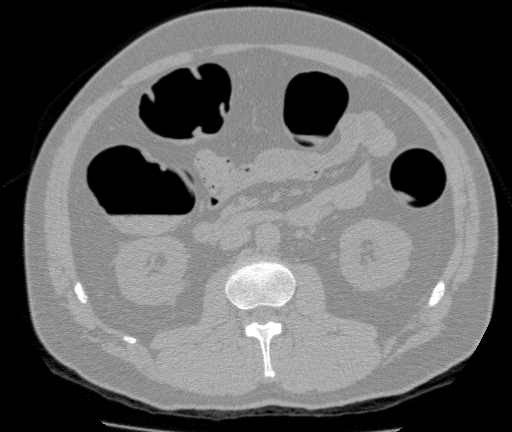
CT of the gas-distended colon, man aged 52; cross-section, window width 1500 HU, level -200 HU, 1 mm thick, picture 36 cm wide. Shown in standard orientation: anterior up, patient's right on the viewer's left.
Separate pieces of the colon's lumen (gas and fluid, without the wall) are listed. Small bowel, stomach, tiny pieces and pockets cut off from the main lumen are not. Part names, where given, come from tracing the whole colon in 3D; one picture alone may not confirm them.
Boxes give (left top right bottom), outlines (x y x y ...) and points (x y), in pixels.
The fluid lies against the back wall of the bowel, so the patient is supine (face up).
Height: about 7 cm above the top of the iliac crests. Colon lumen: 4 pieces.
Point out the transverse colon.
On the patient's right, (140 64 230 138), 3.8 cm wide, filled with gas; on the patient's left, (284 72 347 135), 4.2 cm wide, no fluid.
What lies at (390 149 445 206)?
Descending colon, 3.2 cm wide, no fluid.
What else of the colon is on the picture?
Ascending colon, on the patient's right, (87 146 194 238), 5.0 cm wide, fluid fills about 25%, untagged (40 HU), up to 18 mm deep, fluid at (106 213 189 238).
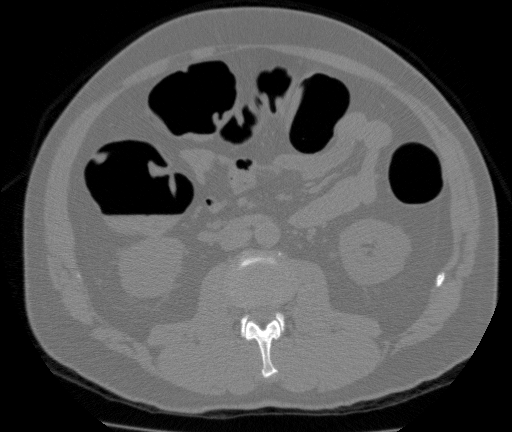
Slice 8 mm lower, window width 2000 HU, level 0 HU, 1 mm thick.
6 separate pieces of colon lumen.
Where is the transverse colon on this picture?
On the patient's right, (149 61 235 134), 4.0 cm wide, filled with gas; near the midline, outline (244 108 247 109 254 119 254 122 249 127 250 134 240 142 233 142 226 139 221 134 222 129 233 117 235 119 236 124 242 127 245 122 243 114), 1.2 cm wide, gas-filled, no fluid; near the midline, outline (277 68 285 72 285 74 289 78 289 83 282 94 276 95 274 97 273 111 271 109 268 94 265 91 261 91 258 87 258 77 263 72 270 73), 1.7 cm wide, gas only; on the patient's left, (290 74 348 152), 3.1 cm wide, filled with gas.
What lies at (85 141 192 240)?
Ascending colon, 4.5 cm wide, about 25% fluid, not tagged, about 40 HU, up to 20 mm deep, fluid at (102 213 184 240).
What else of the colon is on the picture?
Descending colon, on the patient's left, (389 143 441 203), 3.6 cm wide, gas only.
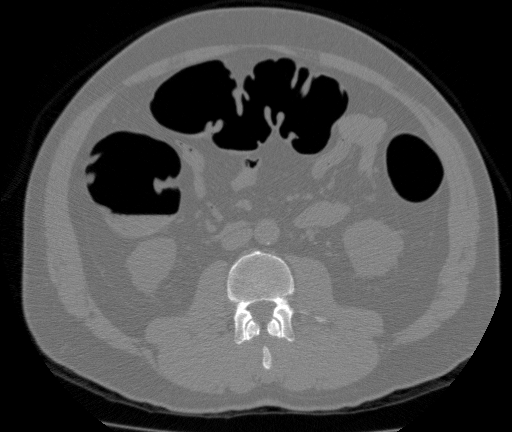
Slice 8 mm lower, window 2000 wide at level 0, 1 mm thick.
3 separate pieces of colon lumen.
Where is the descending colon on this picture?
On the patient's left, (387 134 442 201), 3.6 cm wide, no fluid.
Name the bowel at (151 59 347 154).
Transverse colon, 4.0 cm wide, a trace of fluid.
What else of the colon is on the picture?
Ascending colon near the cecum, on the patient's right, (86 132 179 237), 4.1 cm wide, 20% of it is fluid, not tagged, about 30 HU, up to 22 mm deep, fluid at (104 206 178 237).